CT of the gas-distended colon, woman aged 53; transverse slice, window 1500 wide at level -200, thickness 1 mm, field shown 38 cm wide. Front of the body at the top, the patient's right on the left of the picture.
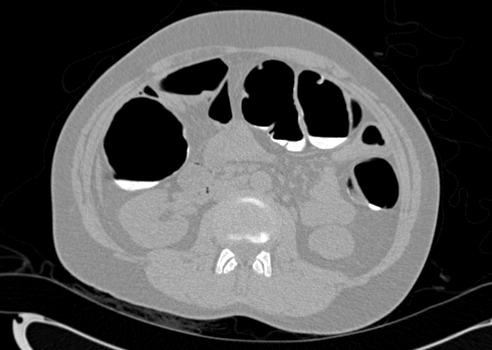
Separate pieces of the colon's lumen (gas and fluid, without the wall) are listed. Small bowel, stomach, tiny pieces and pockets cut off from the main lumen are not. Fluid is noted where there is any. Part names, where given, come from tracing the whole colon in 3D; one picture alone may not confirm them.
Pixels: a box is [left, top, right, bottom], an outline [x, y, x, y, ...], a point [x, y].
Patient supine (face up): fluid settles along the posterior wall.
The slice lies about 7 cm above the iliac crests. The open lumen of the colon shows in 4 places.
1. Ascending colon, on the patient's right: [104, 98, 186, 189]; 6.0 cm wide; 5% of it is fluid, contrast-tagged, about 620 HU, up to 9 mm deep, fluid at [115, 179, 159, 189].
2. Transverse colon, on the patient's left: [242, 60, 348, 150]; 3.4 cm wide; fluid fills about 10%, tagged bright, near 680 HU, fluid at [274, 133, 345, 150].
3. Transverse colon, on the patient's left: [352, 101, 360, 126]; 0.6 cm wide.
4. Descending colon, on the patient's left: [354, 158, 397, 210]; 2.8 cm wide; fluid fills about 5%, contrast-tagged, about 700 HU, fluid at [368, 202, 383, 210].